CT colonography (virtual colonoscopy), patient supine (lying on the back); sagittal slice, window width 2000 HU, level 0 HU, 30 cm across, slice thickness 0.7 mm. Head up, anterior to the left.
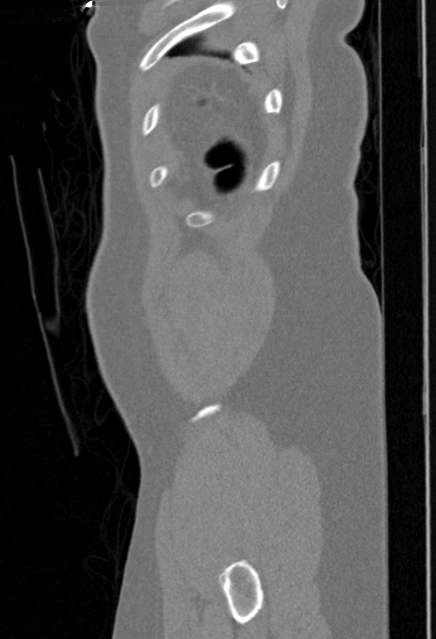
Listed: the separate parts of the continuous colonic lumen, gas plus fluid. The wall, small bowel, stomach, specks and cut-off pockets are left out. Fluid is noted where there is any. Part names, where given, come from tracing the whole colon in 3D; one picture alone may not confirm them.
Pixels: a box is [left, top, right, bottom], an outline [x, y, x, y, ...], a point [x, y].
The plane lies 13 cm left of the midline. The open lumen of the colon shows in one place.
1. Descending colon: outline [228, 142, 240, 152, 243, 169, 239, 181, 233, 188, 223, 190, 216, 183, 217, 175, 219, 172, 231, 168, 234, 164, 228, 163, 220, 167, 212, 167, 206, 161, 206, 158, 208, 152, 216, 145]; 1.5 cm wide.